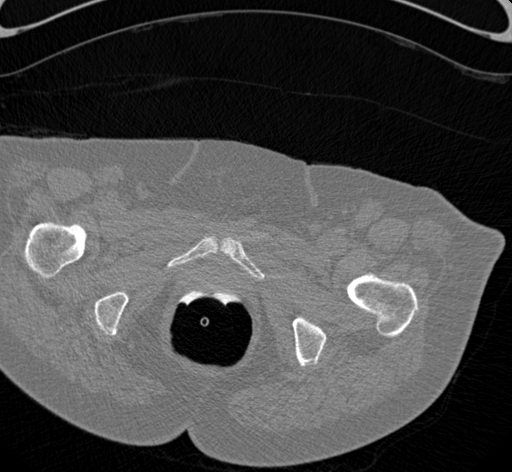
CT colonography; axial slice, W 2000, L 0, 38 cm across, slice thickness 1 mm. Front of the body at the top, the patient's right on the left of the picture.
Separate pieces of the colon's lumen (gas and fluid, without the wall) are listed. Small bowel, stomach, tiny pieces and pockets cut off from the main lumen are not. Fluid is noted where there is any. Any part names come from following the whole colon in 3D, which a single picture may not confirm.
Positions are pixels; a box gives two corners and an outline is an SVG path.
The fluid lies against the anterior wall of the bowel, so the patient is prone.
Height: about 18 cm below the top of the iliac crests. Colon lumen: one piece.
1. Rectum: x1=171 y1=291 x2=251 y2=365; 5.2 cm wide; 10% of it is fluid, tagged (760 HU), up to 11 mm deep, fluid at x1=178 y1=291 x2=241 y2=305.